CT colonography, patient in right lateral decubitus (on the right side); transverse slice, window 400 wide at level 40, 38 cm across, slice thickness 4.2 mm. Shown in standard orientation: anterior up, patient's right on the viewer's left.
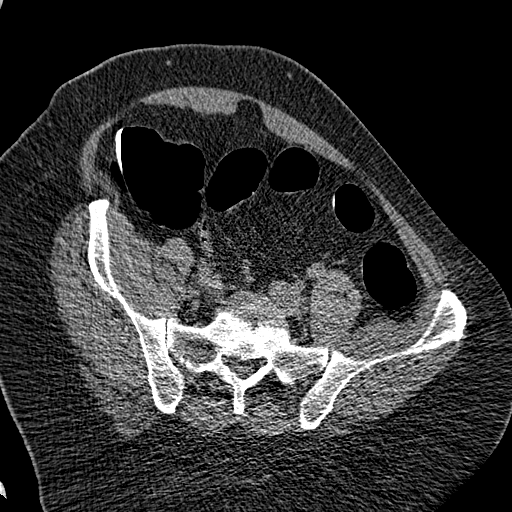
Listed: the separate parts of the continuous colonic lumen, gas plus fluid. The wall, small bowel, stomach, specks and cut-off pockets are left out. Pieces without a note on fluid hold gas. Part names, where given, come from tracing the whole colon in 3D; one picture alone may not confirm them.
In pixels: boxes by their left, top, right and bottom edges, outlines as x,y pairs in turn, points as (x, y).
Level: about 6 cm below the top of the iliac crests. The open lumen of the colon shows in 6 places.
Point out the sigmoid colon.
Near the midline, (l=208, t=149, r=265, b=208), 3.1 cm wide; on the patient's left, (l=271, t=149, r=317, b=190), 2.8 cm wide; on the patient's left, (l=336, t=185, r=372, b=231), 2.4 cm wide.
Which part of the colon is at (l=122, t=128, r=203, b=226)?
Cecum, 5.0 cm wide.
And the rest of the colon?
Cecum, on the patient's right, (l=116, t=130, r=121, b=164), 0.3 cm wide, mostly fluid.
Sigmoid-descending junction, on the patient's left, (l=364, t=244, r=414, b=306), 3.2 cm wide.